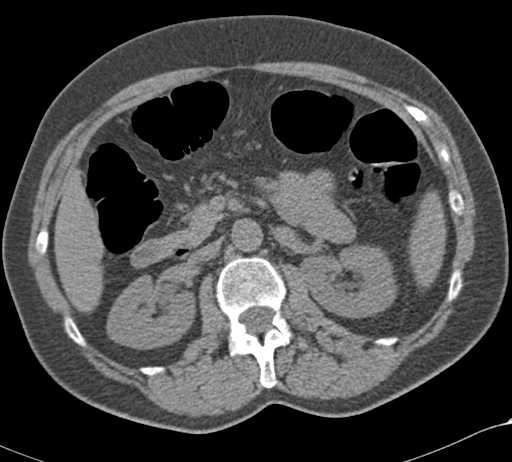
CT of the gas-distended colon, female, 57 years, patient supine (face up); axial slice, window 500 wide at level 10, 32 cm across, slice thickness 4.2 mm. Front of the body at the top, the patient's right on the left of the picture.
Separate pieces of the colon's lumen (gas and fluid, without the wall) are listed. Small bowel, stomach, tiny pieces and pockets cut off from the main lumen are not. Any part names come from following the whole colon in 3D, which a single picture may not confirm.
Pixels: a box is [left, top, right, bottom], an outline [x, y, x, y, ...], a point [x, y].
Level: about 8 cm above the top of the iliac crests. The open lumen of the colon shows in 6 places.
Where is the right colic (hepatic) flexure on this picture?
On the patient's right, outline [115, 150, 127, 155, 143, 177, 143, 184, 153, 185, 156, 194, 151, 201, 159, 204, 158, 212, 144, 226, 138, 241, 116, 250, 107, 244, 105, 238, 108, 236, 101, 227, 99, 205, 109, 196, 104, 194, 95, 199, 102, 190, 98, 184, 91, 194, 87, 191, 94, 154], 2.9 cm wide, no fluid.
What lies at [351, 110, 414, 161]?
Descending colon running into the splenic flexure, 3.0 cm wide, no fluid.
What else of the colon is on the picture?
Transverse colon, on the patient's right, outline [196, 83, 220, 86, 227, 97, 226, 109, 217, 123, 209, 127, 211, 133, 207, 140, 199, 133, 196, 138, 200, 144, 193, 148, 188, 143, 187, 152, 182, 147, 181, 156, 167, 157, 157, 145, 136, 132, 133, 119, 140, 120, 140, 106, 165, 98, 176, 114, 173, 92], 2.8 cm wide, gas only.
Transverse colon, on the patient's left, [272, 92, 339, 151], 3.5 cm wide, filled with gas.
Transverse colon, on the patient's left, [335, 98, 350, 125], 0.7 cm wide, gas-filled, no fluid.
Splenic flexure, on the patient's left, [389, 165, 417, 194], 1.6 cm wide, no fluid.